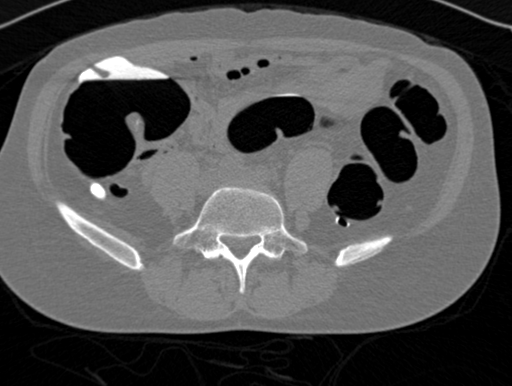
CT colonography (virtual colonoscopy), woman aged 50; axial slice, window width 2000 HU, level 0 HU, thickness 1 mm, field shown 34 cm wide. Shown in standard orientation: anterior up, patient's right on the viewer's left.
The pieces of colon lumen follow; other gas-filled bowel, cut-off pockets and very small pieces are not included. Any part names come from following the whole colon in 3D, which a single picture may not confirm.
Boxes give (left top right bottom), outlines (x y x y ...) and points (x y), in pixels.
Patient prone (lying on the front): fluid settles along the front wall.
Level: about 1 cm below the top of the iliac crests. The open lumen of the colon shows in 5 places.
1. Stretch from the ascending colon to the cecum, on the patient's right: outline (114 56 166 75 184 92 189 109 172 132 157 139 145 138 145 120 138 111 127 113 123 119 134 141 130 159 111 174 92 176 65 150 65 141 72 136 63 130 64 112 71 95 81 85 80 74 97 65 97 73 107 75 108 59); 4.0 cm wide; fluid fills about 15%, tagged bright, near 970 HU, fluid at (79 56 168 84).
2. Sigmoid colon, near the midline: (228 93 313 151); 2.7 cm wide; almost all gas.
3. Sigmoid-descending junction, on the patient's left: (328 164 382 225); 2.9 cm wide; gas-filled, no fluid.
4. Sigmoid colon, on the patient's left: outline (379 107 391 110 398 117 406 130 400 129 397 135 412 144 416 164 407 179 390 179 363 139 363 118 368 112); 2.5 cm wide; no fluid.
5. Transverse colon, on the patient's left: outline (403 80 408 82 404 90 418 86 426 90 435 100 436 115 441 116 445 124 445 130 438 139 429 143 423 140 396 105 400 96 390 95 394 85); 2.2 cm wide; filled with gas.